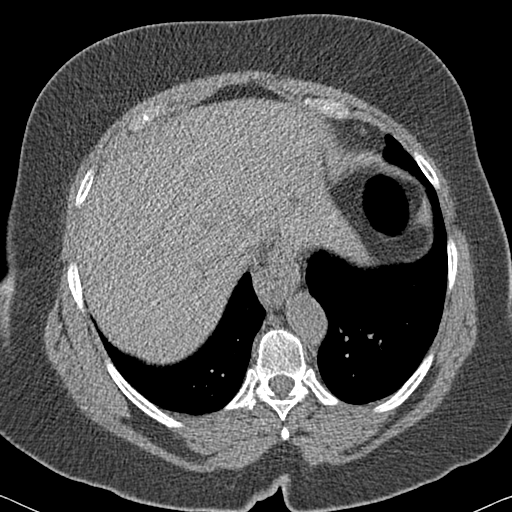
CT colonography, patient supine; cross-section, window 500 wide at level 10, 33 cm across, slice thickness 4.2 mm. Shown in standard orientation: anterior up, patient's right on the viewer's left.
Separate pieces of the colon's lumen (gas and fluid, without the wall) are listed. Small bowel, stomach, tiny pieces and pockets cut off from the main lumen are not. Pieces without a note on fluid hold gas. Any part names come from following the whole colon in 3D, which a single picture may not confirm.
In pixels: boxes by their left, top, right and bottom edges, outlines as x,y pairs in turn, points as (x, y).
Height: about 17 cm above the top of the iliac crests. The open lumen of the colon shows in one place.
1. Colonic loop, on the patient's left: (l=366, t=179, r=405, b=230); 2.3 cm wide.